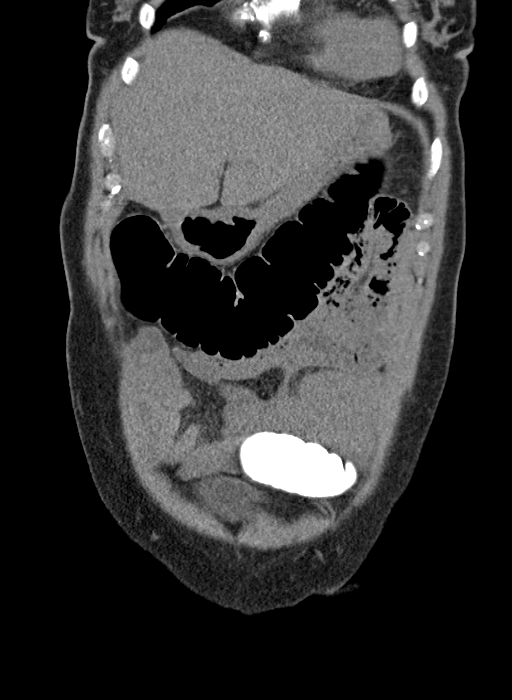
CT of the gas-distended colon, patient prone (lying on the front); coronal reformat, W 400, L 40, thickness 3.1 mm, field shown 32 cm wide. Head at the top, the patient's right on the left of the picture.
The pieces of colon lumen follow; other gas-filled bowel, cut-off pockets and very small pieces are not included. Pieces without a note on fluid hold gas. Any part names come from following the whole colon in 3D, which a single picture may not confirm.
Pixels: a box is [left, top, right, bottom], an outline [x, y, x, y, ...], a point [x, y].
Colon lumen: 2 pieces.
1. Transverse colon near the hepatic flexure, across the midline: outline [364, 177, 371, 183, 363, 214, 355, 229, 344, 232, 348, 249, 339, 260, 327, 261, 331, 272, 324, 284, 312, 280, 315, 304, 298, 318, 286, 311, 290, 327, 249, 355, 209, 352, 200, 341, 191, 345, 166, 327, 161, 315, 145, 318, 126, 301, 112, 249, 123, 221, 141, 216, 156, 225, 172, 251, 164, 271, 182, 255, 185, 270, 199, 259, 218, 271, 218, 284, 228, 278, 236, 308, 246, 298, 236, 278, 240, 267, 252, 259, 272, 266, 264, 250, 284, 225, 304, 227, 306, 207, 337, 205, 333, 188]; 4.0 cm wide.
2. Sigmoid colon, near the midline: [241, 433, 355, 496]; 3.3 cm wide; filled with fluid, tagged (1010 HU).